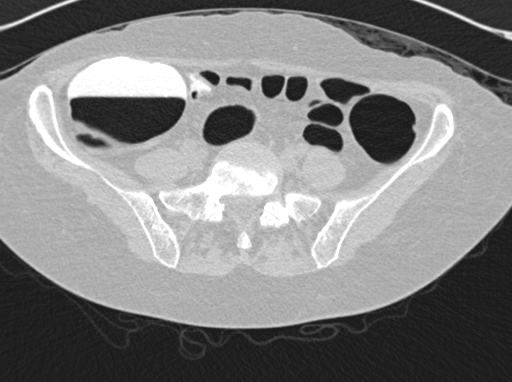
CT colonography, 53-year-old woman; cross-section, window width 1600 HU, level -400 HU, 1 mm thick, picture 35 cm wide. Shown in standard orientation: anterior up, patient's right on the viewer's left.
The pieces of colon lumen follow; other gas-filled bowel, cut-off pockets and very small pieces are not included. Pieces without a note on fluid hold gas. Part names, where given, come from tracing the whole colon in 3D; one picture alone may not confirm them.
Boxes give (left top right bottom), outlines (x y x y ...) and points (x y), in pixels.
The fluid lies against the anterior wall of the bowel, so the patient is prone (lying on the front).
Height: about 4 cm below the top of the iliac crests. 4 separate pieces of colon lumen.
1. Cecum, on the patient's right: (70 62 185 142); 5.4 cm wide; about 50% fluid, tagged (440 HU), up to 27 mm deep, fluid at (70 62 185 100).
2. Cecum, on the patient's right: (79 136 103 145); 0.5 cm wide.
3. Sigmoid colon, near the midline: (204 106 253 144); 2.3 cm wide.
4. Sigmoid-descending junction, on the patient's left: (350 95 414 162); 3.9 cm wide.